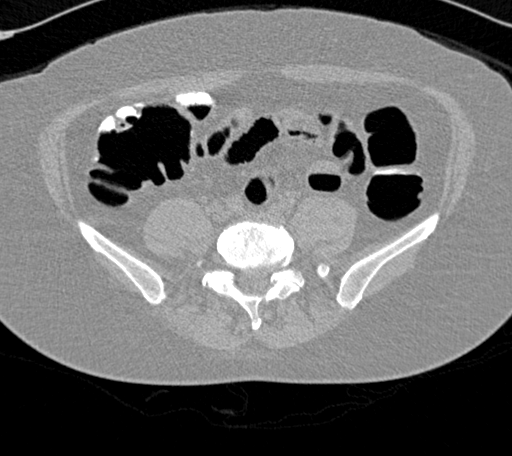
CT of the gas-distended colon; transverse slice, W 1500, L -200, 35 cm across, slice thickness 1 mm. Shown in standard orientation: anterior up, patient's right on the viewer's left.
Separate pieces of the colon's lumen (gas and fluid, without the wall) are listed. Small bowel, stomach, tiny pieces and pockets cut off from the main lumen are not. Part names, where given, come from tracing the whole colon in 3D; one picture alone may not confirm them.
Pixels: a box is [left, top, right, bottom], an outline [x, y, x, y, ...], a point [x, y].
Patient prone (lying on the front): fluid settles along the anterior wall.
Level: about 1 cm below the top of the iliac crests. 5 separate pieces of colon lumen.
Ascending colon, on the patient's right, at outline [91, 183, 97, 186, 102, 186, 105, 189, 117, 193, 119, 195, 125, 196, 126, 200, 121, 203, 116, 203, 114, 205, 106, 203, 98, 199, 91, 192, 89, 187]: 0.9 cm wide, gas-filled, no fluid. Ascending colon near the cecum, on the patient's right, at [90, 106, 189, 189]: 3.7 cm wide, fluid fills about 5%, tagged (800 HU), up to 12 mm deep, fluid at [124, 106, 140, 119] and [100, 116, 122, 133]. Cecum, on the patient's right, at [182, 92, 212, 118]: 1.5 cm wide, about 70% fluid, contrast-tagged, about 950 HU, up to 11 mm deep, fluid at [182, 92, 212, 107]. Junction of the sigmoid and descending colon, on the patient's left, at [365, 107, 415, 165]: 3.0 cm wide, filled with gas. Junction of the sigmoid and descending colon, on the patient's left, at [367, 171, 422, 219]: 2.9 cm wide, gas, with bright residue at its wall.